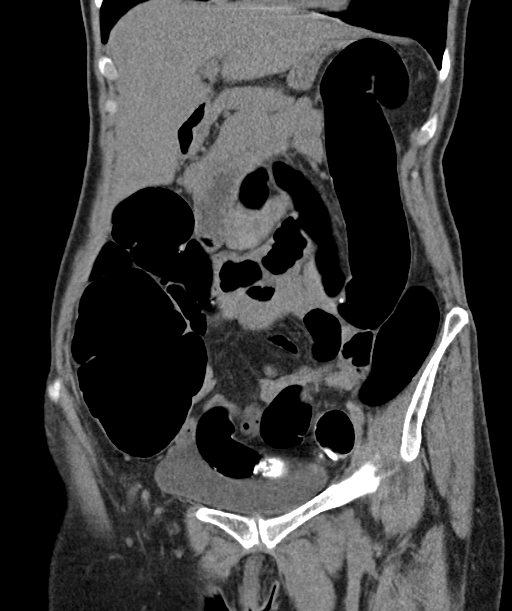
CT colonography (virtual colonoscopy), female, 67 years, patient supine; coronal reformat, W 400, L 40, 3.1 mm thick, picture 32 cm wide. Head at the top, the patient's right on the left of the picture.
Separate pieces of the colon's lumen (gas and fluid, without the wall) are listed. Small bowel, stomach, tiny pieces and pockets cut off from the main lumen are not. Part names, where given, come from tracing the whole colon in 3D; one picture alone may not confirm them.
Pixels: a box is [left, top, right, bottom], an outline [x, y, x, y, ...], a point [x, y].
The open lumen of the colon shows in 11 places.
Cecum, on the patient's right, at [73, 269, 205, 455]: 6.4 cm wide, gas only. Upper cecum or lowest ascending colon, on the patient's right, at outline [107, 245, 113, 245, 123, 250, 126, 254, 128, 262, 124, 266, 114, 268, 113, 270, 105, 272, 104, 274, 93, 277, 92, 276, 94, 274, 100, 255]: 1.4 cm wide, no fluid. Transverse colon near the right colic (hepatic) flexure, on the patient's right, at outline [145, 189, 174, 193, 189, 209, 190, 234, 175, 250, 183, 254, 190, 242, 199, 249, 206, 266, 202, 293, 193, 290, 185, 280, 141, 265, 133, 253, 140, 245, 137, 239, 127, 246, 115, 239, 115, 211]: 3.7 cm wide, gas-filled, no fluid. Sigmoid colon, on the patient's right, at outline [214, 411, 222, 412, 231, 425, 229, 439, 248, 451, 253, 463, 263, 459, 277, 460, 280, 465, 278, 472, 271, 475, 249, 471, 242, 475, 232, 475, 213, 467, 214, 464, 205, 457, 200, 448, 198, 434, 202, 420]: 2.0 cm wide, about 15% fluid, contrast-tagged, about 580 HU, fluid at [251, 459, 280, 475]. Transverse colon, near the midline, at [244, 175, 265, 201]: 1.3 cm wide, no fluid. Transverse colon, on the patient's left, at outline [280, 166, 286, 170, 292, 178, 297, 179, 301, 186, 308, 189, 312, 197, 311, 199, 322, 215, 322, 223, 319, 227, 310, 228, 308, 225, 308, 214, 305, 212, 305, 208, 301, 207, 298, 203, 296, 191, 287, 183, 284, 183, 278, 179, 276, 169]: 1.0 cm wide, filled with gas. Sigmoid colon, on the patient's left, at [317, 411, 352, 451]: 1.8 cm wide, gas-filled, no fluid. Transverse colon, on the patient's left, at [320, 249, 332, 268]: 0.7 cm wide, no fluid. Splenic flexure running into the transverse colon, on the patient's left, at [321, 40, 408, 326]: 4.1 cm wide, gas only. Transverse colon, on the patient's left, at [328, 275, 340, 292]: 0.8 cm wide, gas-filled, no fluid. Junction of the sigmoid and descending colon, on the patient's left, at outline [417, 290, 429, 295, 436, 308, 431, 343, 406, 382, 390, 395, 368, 400, 364, 392, 374, 373, 378, 335, 406, 296]: 3.1 cm wide, gas-filled, no fluid.